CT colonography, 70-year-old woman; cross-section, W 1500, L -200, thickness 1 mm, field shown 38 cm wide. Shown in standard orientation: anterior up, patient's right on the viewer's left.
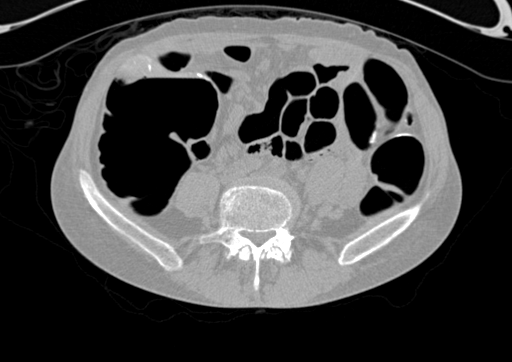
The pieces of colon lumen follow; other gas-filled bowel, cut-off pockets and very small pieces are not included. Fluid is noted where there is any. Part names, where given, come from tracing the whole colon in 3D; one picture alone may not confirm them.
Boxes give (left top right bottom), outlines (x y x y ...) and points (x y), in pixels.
The fluid lies against the anterior wall of the bowel, so the patient is prone.
The slice lies about 1 cm below the iliac crests. The open lumen of the colon shows in 5 places.
1. Cecum near the ascending colon, on the patient's right: (99 56 217 214); 5.4 cm wide; about 10% fluid, about 120 HU, fluid at outline (139 56 148 59 167 73 199 74 201 76 199 78 142 78 123 83 118 77 121 69 130 60).
2. Transverse colon, on the patient's left: (344 83 375 148); 2.2 cm wide; gas-filled; some tagged residue lies along the wall.
3. Descending colon, on the patient's left: outline (375 186 387 194 388 192 392 192 400 196 401 200 399 201 393 198 391 204 387 207 369 214 365 214 361 210 361 202 368 192); 1.6 cm wide.
4. Sigmoid-descending junction, on the patient's left: outline (372 59 389 66 404 85 406 103 399 118 395 121 387 116 386 109 365 81 364 66); 2.3 cm wide.
5. Sigmoid-descending junction, on the patient's left: (371 137 423 193); 3.5 cm wide; gas, with bright residue at its wall.